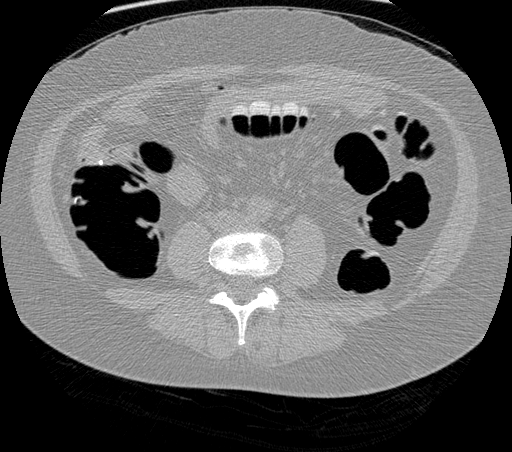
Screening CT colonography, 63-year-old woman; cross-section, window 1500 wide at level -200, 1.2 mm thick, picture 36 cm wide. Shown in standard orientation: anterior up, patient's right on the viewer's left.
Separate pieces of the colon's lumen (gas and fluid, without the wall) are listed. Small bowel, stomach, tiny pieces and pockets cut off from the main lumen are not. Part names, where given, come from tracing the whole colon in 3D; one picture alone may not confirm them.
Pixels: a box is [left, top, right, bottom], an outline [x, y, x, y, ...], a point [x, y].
The fluid lies against the front wall of the bowel, so the patient is prone (lying on the front).
Level: about 1 cm above the top of the iliac crests. The open lumen of the colon shows in 8 places.
Ascending colon, on the patient's right, at [70, 159, 159, 277]: 3.6 cm wide, a little fluid, up to 7 mm deep, fluid at [79, 159, 112, 168]. Cecum-ascending junction, on the patient's right, at [140, 142, 171, 172]: 1.7 cm wide, filled with gas. Transverse colon, near the midline, at [231, 101, 307, 136]: 2.3 cm wide, fluid fills about 50%, tagged bright, near 300 HU, up to 12 mm deep, fluid at [231, 101, 307, 117]. Sigmoid colon, on the patient's left, at [334, 133, 388, 194]: 2.9 cm wide, gas-filled, no fluid. Descending colon, on the patient's left, at [338, 250, 389, 292]: 2.2 cm wide, gas-filled, no fluid. Sigmoid colon, on the patient's left, at outline [407, 173, 415, 173, 422, 178, 429, 195, 428, 212, 423, 222, 415, 227, 409, 227, 402, 220, 395, 219, 393, 223, 402, 229, 395, 237, 395, 242, 391, 245, 381, 243, 370, 231, 369, 222, 373, 221, 373, 217, 367, 213, 368, 204, 385, 192, 392, 182, 401, 181]: 2.9 cm wide, gas only. Transverse colon, on the patient's left, at [396, 113, 406, 131]: 0.6 cm wide, no fluid. Transverse colon, on the patient's left, at outline [415, 120, 418, 122, 419, 126, 423, 127, 427, 132, 426, 137, 418, 146, 418, 150, 421, 152, 428, 145, 430, 145, 432, 148, 431, 153, 424, 157, 420, 153, 418, 155, 419, 156, 413, 155, 407, 157, 406, 152, 404, 150, 407, 147, 407, 142, 404, 136, 407, 132, 408, 126, 410, 125, 409, 124, 412, 124]: 1.3 cm wide, filled with gas.